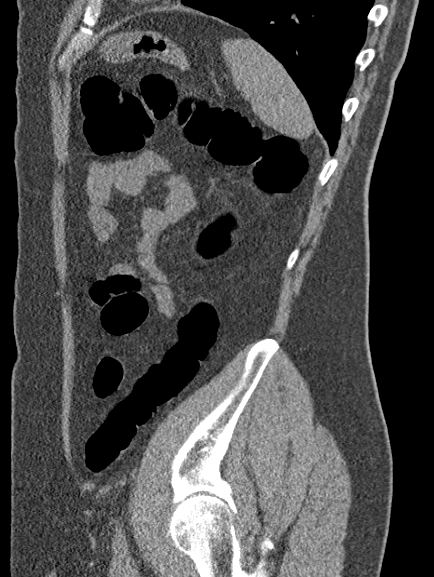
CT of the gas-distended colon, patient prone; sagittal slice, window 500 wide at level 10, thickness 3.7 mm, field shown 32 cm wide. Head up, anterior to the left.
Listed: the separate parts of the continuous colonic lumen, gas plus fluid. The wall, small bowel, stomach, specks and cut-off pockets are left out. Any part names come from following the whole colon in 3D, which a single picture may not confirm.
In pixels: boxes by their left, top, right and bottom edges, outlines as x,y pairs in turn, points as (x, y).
The plane lies 10 cm left of the midline. 7 separate pieces of colon lumen.
1. Transverse colon near the splenic flexure: (l=82, t=78, r=151, b=152); 3.4 cm wide; filled with gas.
2. Stretch from the sigmoid colon to the descending colon: outline (202,305,211,308,217,322,204,356,194,359,197,366,192,376,175,394,157,403,142,423,133,422,132,436,114,457,99,469,90,468,86,461,90,439,132,396,151,368,163,363,167,353,180,342,183,320); 2.5 cm wide; gas-filled, no fluid.
3. Sigmoid colon: (l=94, t=359, r=121, b=396); 1.8 cm wide; gas only.
4. Sigmoid colon: (l=102, t=294, r=146, b=334); 2.5 cm wide; gas only.
5. Splenic flexure: outline (148,77,160,77,168,85,171,86,174,92,175,99,173,104,172,100,161,89,158,89,155,94,152,94,151,99,155,105,159,104,159,100,164,100,164,103,168,104,166,114,160,118,156,116,160,114,159,108,155,105,150,106,146,101,145,95,142,92,142,82); 1.2 cm wide; gas only.
6. Descending colon near the splenic flexure: outline (200,106,237,115,249,129,257,131,261,142,277,137,290,139,305,160,304,171,294,184,277,190,264,186,256,174,263,154,244,163,218,159,220,153,212,152,211,148,213,135,202,143,187,133,187,125); 3.0 cm wide; no fluid.
7. Descending colon: (l=201, t=227, r=226, b=254); 1.6 cm wide; gas-filled, no fluid.